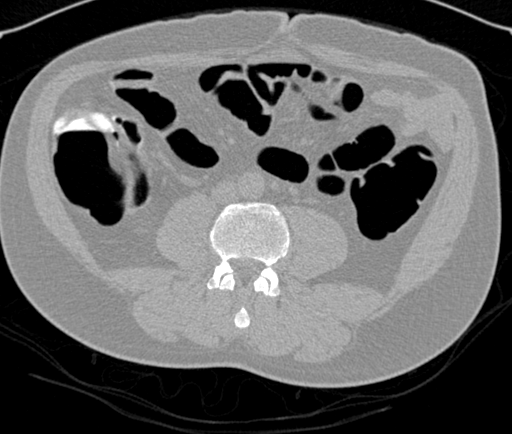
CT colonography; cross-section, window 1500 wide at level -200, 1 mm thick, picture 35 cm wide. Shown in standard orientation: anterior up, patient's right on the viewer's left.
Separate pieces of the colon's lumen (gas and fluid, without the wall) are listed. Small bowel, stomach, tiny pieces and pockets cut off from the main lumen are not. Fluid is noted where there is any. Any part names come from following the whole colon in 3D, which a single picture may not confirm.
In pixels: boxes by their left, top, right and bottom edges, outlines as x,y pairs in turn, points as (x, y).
Position: prone, as the fluid layers on the anterior side.
The slice lies about 3 cm above the iliac crests. The open lumen of the colon shows in 3 places.
1. Cecum near the ascending colon, on the patient's right: (l=54, t=111, r=122, b=224); 3.6 cm wide; 20% of it is fluid, contrast-tagged, about 520 HU, up to 17 mm deep, fluid at (l=56, t=111, r=115, b=135).
2. Cecum, on the patient's right: (l=136, t=175, r=146, b=203); 0.7 cm wide.
3. Descending colon, on the patient's left: outline (415,146,429,152,428,155,418,150,417,154,435,167,430,187,421,199,415,199,417,208,395,230,387,231,381,238,368,237,359,227,358,211,351,196,353,180,356,178,361,188,370,169,379,164,393,167,395,156); 3.8 cm wide.